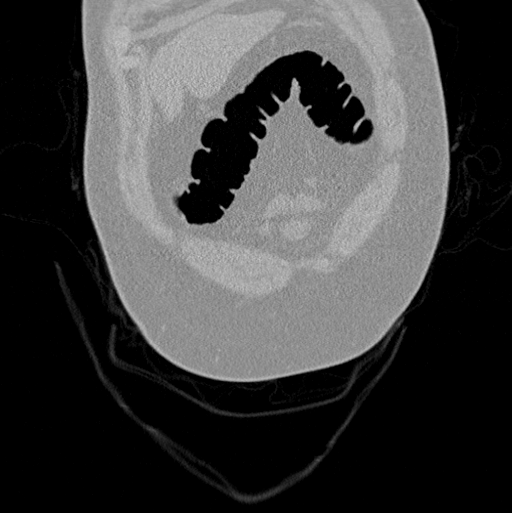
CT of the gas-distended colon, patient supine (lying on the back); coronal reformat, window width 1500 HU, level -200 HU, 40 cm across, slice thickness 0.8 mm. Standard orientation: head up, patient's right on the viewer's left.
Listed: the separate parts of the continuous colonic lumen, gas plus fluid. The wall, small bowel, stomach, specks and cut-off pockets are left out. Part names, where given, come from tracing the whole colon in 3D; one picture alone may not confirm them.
Boxes give (left top right bottom), outlines (x y x y ...) and points (x y), in pixels.
The open lumen of the colon shows in one place.
1. Transverse colon, across the midline: outline (304 51 320 56 321 67 328 61 341 73 336 88 350 88 341 108 353 96 363 109 351 131 367 120 370 134 342 141 326 132 326 123 316 125 308 113 312 105 301 102 301 86 292 77 284 100 270 92 278 105 273 114 256 106 265 133 248 132 257 145 255 156 240 185 228 188 233 195 228 206 218 205 222 214 214 221 189 222 178 199 201 181 191 167 199 149 212 150 201 139 207 125 226 122 227 102 271 63); 3.3 cm wide; gas-filled, no fluid.